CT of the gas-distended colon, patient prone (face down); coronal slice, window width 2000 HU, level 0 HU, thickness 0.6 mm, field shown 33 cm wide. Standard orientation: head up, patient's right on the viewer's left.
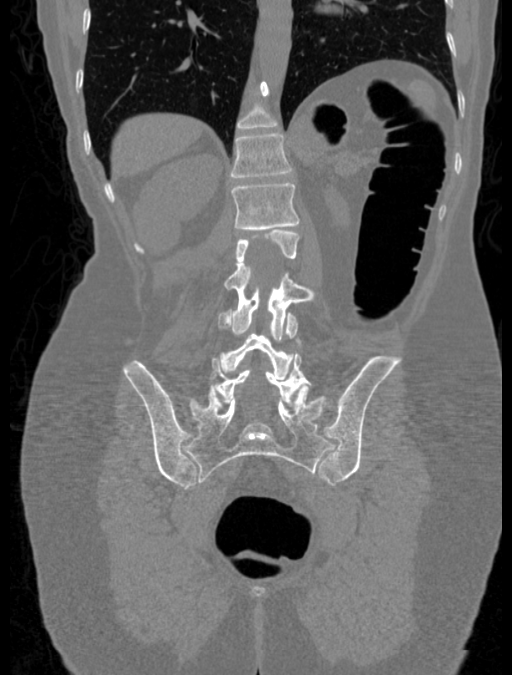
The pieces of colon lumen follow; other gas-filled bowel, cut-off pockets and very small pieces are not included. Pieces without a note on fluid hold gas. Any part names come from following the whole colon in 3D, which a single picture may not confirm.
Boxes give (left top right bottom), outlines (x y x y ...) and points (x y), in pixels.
Colon lumen: 3 pieces.
1. Colon, near the midline: (216 497 309 558); 3.4 cm wide.
2. Colon, near the midline: (234 559 278 577); 1.1 cm wide.
3. Colon, on the patient's left: outline (377 82 395 88 422 121 436 125 442 137 444 167 432 206 423 204 429 214 426 227 417 228 423 232 422 246 410 248 419 254 412 268 416 271 413 282 395 307 372 318 359 312 363 309 355 303 354 295 362 214 368 197 375 193 369 186 375 169 392 166 381 162 384 149 410 145 408 141 388 141 390 132 409 125 386 127 394 117 382 117 373 110 368 91); 3.7 cm wide.